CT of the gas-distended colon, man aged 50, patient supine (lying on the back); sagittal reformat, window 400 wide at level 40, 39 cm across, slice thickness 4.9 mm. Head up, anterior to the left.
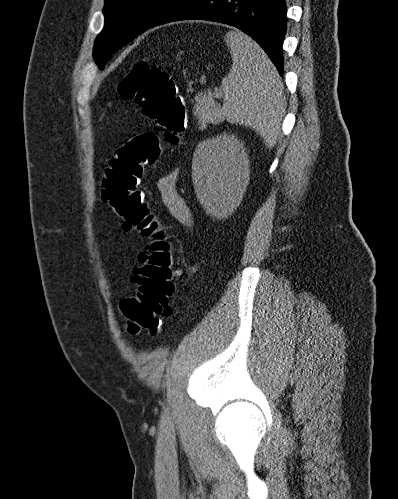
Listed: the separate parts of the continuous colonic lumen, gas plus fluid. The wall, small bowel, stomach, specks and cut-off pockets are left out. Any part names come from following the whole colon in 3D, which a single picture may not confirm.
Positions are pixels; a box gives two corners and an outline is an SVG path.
The plane lies 10 cm left of the midline. Colon lumen: 7 pieces.
| Part | Place | Width | Content |
| --- | --- | --- | --- |
| descending colon | outline M144 134H152L156 138L157 152L153 160L146 156L144 160L140 158L136 162V165L141 167L140 176L130 173L129 175L136 181L133 184L134 188L127 187L125 191L127 197L138 194L139 203L144 206L146 213L135 224L130 223L127 226V215L116 210L109 197H104L103 191L107 188L103 186V182L109 178L106 171L115 168L110 162L120 158L117 153L119 150L134 138Z | 2.1 cm | gas-filled; some tagged residue lies along the wall |
| descending colon running into the splenic flexure | outline M138 66L145 68L146 75L150 70L155 69L158 70V75L162 73L167 75L164 81L166 83L171 80L174 88L173 98L178 99L186 113L185 126L170 129L169 125L162 124L156 116L151 117L146 114L144 112L146 107L141 103L149 100L143 94L139 101H136L139 92L137 87L132 97L121 94L119 84Z | 2.7 cm | a little fluid, tagged (320 HU), up to 4 mm deep, fluid at x1=183 y1=113 x2=186 y2=125 |
| sigmoid-descending junction | outline M146 266L157 269L166 268L169 275L164 281L171 284L172 289L170 293L163 294V297L166 298L165 305L158 301L157 305L160 307V311L151 310L148 325H143L132 316L125 314L120 307V302L127 301L128 305L131 300L137 304L143 301L138 294L141 296L146 295L139 289L145 285L132 279L136 276L139 279H150L149 275L141 271Z | 2.1 cm | filled with gas |
| sigmoid-descending junction | x1=128 y1=324 x2=138 y2=332 | 0.8 cm | gas-filled, no fluid |
| descending colon | x1=143 y1=224 x2=155 y2=233 | 0.5 cm | gas only |
| descending colon | x1=149 y1=252 x2=168 y2=264 | 1.1 cm | gas only |
| descending colon | x1=153 y1=243 x2=166 y2=248 | 0.5 cm | filled with gas |